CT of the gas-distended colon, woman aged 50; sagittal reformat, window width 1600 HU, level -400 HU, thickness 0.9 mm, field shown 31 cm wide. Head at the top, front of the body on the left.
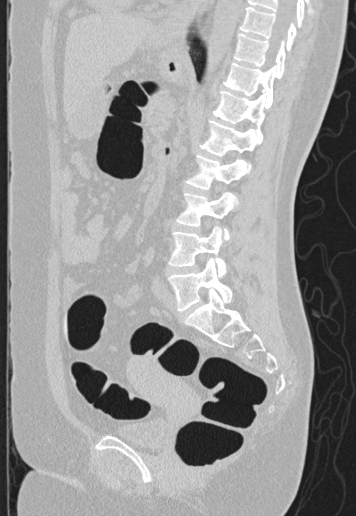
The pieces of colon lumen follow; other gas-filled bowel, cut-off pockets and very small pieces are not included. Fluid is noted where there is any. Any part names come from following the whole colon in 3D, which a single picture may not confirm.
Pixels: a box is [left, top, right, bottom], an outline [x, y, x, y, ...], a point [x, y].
Patient prone: fluid settles along the front wall.
The plane lies 2 cm left of the midline. Colon lumen: 8 pieces.
Sigmoid colon at [62, 296, 105, 348]: 3.3 cm wide, about 5% fluid, near 100 HU, up to 6 mm deep, fluid at [62, 309, 68, 328]. Sigmoid colon at outline [77, 362, 84, 363, 105, 375, 106, 379, 100, 390, 100, 396, 112, 384, 116, 384, 126, 391, 129, 400, 137, 398, 147, 402, 149, 409, 146, 414, 134, 419, 118, 419, 96, 408, 94, 402, 88, 401, 78, 389, 77, 380, 72, 372, 72, 366]: 2.4 cm wide. Transverse colon at [97, 81, 146, 177]: 4.0 cm wide. Sigmoid colon at [131, 323, 172, 353]: 2.2 cm wide. Transverse colon at [142, 82, 156, 94]: 0.8 cm wide. Sigmoid colon at [159, 339, 198, 375]: 2.8 cm wide. Rectum at [175, 421, 242, 465]: 3.8 cm wide. Upper rectum or lowest sigmoid colon at [199, 358, 266, 427]: 3.1 cm wide.